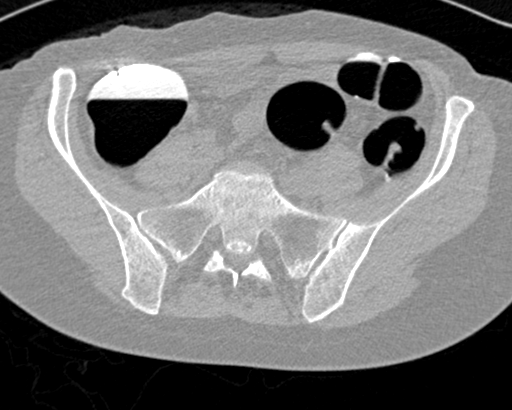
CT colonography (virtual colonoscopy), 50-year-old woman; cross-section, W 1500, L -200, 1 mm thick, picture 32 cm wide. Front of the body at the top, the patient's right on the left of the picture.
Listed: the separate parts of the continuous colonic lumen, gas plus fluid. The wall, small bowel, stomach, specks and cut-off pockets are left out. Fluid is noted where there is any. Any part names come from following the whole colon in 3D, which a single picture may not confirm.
Boxes give (left top right bottom), outlines (x y x y ...) and points (x y), in pixels.
Position: prone (lying on the front), as the fluid layers on the anterior side.
The slice lies about 6 cm below the iliac crests. Colon lumen: 4 pieces.
1. Cecum, on the patient's right: (88 64 187 165); 5.3 cm wide; fluid fills about 40%, tagged (660 HU), up to 24 mm deep, fluid at (88 64 187 101).
2. Sigmoid colon, on the patient's left: (267 82 344 149); 3.5 cm wide.
3. Sigmoid colon, on the patient's left: outline (360 53 374 54 383 61 396 57 414 71 420 82 420 91 414 101 406 108 399 109 380 104 381 83 388 61 379 65 371 98 344 90 338 80 339 72 347 64 347 59); 2.4 cm wide; fluid fills about 15%, tagged bright, near 540 HU, up to 8 mm deep, fluid at (346 53 400 65).
4. Sigmoid colon near the descending colon, on the patient's left: outline (400 117 412 119 414 130 418 132 421 129 423 132 423 145 418 157 405 169 398 171 391 169 389 163 394 161 395 154 402 152 401 145 396 140 392 140 379 164 369 162 364 153 364 141 382 124); 1.5 cm wide.